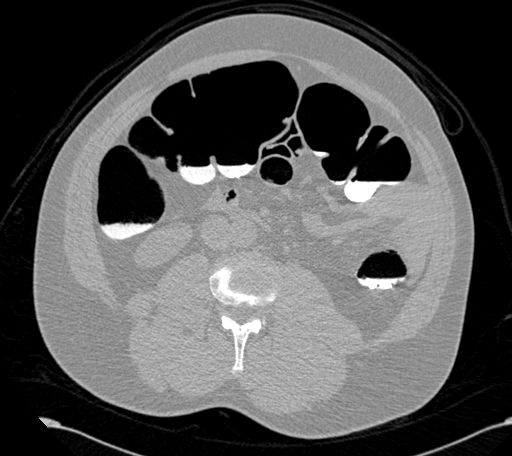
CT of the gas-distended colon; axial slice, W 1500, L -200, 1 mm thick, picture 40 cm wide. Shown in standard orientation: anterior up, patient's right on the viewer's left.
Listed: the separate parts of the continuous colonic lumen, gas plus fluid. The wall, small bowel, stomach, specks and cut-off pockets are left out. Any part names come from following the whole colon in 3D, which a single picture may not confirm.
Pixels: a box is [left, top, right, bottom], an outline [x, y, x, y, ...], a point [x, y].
Position: supine (face up), as the fluid layers on the back side.
Level: about 3 cm above the iliac crests. The open lumen of the colon shows in 4 places.
Colon, on the patient's right, at [98, 146, 163, 239]: 4.5 cm wide, about 15% fluid, tagged (520 HU), up to 15 mm deep, fluid at [101, 221, 152, 239]. Colon, across the midline, at outline [263, 61, 277, 62, 287, 69, 296, 85, 297, 98, 292, 113, 281, 120, 284, 127, 259, 144, 254, 166, 247, 173, 227, 177, 216, 172, 217, 159, 211, 154, 211, 180, 194, 184, 181, 175, 181, 154, 176, 154, 176, 169, 171, 170, 164, 155, 151, 157, 129, 142, 132, 127, 144, 117, 151, 118, 168, 136, 174, 133, 152, 113, 154, 101, 168, 87, 186, 80, 190, 95, 195, 98, 193, 78]: 6.5 cm wide, 5% of it is fluid, tagged (560 HU), up to 17 mm deep, fluid at [180, 163, 211, 184] and [216, 163, 254, 177]. Colon, on the patient's left, at outline [321, 83, 346, 90, 365, 107, 369, 125, 358, 137, 356, 151, 375, 126, 387, 131, 378, 140, 377, 148, 393, 137, 403, 142, 410, 165, 402, 183, 380, 185, 369, 199, 355, 201, 341, 185, 332, 182, 322, 165, 330, 153, 310, 147, 297, 119, 305, 90]: 5.0 cm wide, about 10% fluid, tagged (910 HU), fluid at [332, 176, 388, 201]. Colon, on the patient's left, at [358, 250, 405, 288]: 2.7 cm wide, about 30% fluid, tagged (780 HU), up to 10 mm deep, fluid at [359, 276, 403, 288].